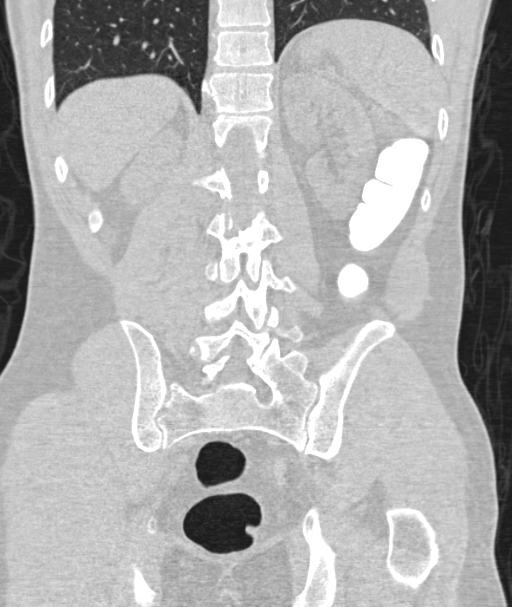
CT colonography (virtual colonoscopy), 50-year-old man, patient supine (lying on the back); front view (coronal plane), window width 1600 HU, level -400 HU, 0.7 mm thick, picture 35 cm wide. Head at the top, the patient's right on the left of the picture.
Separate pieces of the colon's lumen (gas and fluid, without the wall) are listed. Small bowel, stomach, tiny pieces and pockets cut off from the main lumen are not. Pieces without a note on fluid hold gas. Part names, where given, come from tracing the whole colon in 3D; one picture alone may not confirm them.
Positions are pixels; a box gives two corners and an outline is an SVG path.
4 separate pieces of colon lumen.
| Part | Side | Place | Width | Content |
| --- | --- | --- | --- | --- |
| rectum | near the midline | x1=184 y1=494 x2=260 y2=552 | 3.7 cm | gas |
| rectosigmoid region | near the midline | x1=196 y1=442 x2=244 y2=484 | 2.7 cm | gas |
| descending colon | on the patient's left | x1=338 y1=265 x2=367 y2=297 | 1.9 cm | fluid-filled, almost no gas, tagged bright, near 1450 HU |
| descending colon | on the patient's left | outline M395 143L426 145L427 153L417 186L401 219L378 245L363 251L350 240V221L359 204L365 202V185L378 179L380 155Z | 3.0 cm | fluid-filled, almost no gas, tagged (1210 HU) |